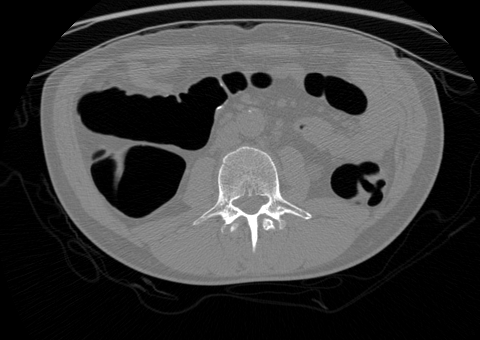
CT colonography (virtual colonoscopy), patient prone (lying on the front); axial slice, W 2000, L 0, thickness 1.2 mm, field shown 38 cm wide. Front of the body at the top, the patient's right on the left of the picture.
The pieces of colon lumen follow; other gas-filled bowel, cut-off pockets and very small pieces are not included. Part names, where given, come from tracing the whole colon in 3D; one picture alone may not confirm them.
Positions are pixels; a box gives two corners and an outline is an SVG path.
Height: about 5 cm above the top of the iliac crests. The open lumen of the colon shows in 6 places.
Transverse colon, on the patient's right, at outline M208 77L217 80L226 98L214 109L206 142L196 149L98 132L84 124L78 111L85 95L112 88L126 96L141 95L148 99L174 96L180 103L181 93L187 94L191 86Z: 3.6 cm wide, gas only. Ascending colon, on the patient's right, at outline M135 146L165 150L185 163L174 194L138 217L113 205L99 190L91 172L93 164L107 158L112 160V185L116 190L125 169L127 153Z: 4.4 cm wide, no fluid. Transverse colon, near the midline, at x1=222 y1=72 x2=246 y2=92: 1.4 cm wide, filled with gas. Transverse colon, near the midline, at x1=252 y1=73 x2=270 y2=87: 1.1 cm wide, no fluid. Transverse colon, on the patient's left, at outline M312 73H318L325 78L328 76L339 78L358 88L366 99L364 110L355 114L349 113L331 105L324 90L317 96L309 93L306 90L305 78Z: 2.1 cm wide, gas-filled, no fluid. Descending colon, on the patient's left, at outline M365 162L375 164L378 170L364 173L362 178L375 188L378 181L381 180L384 182L379 188L382 195L381 199L372 205L368 202L373 193L366 190L358 179L355 183L356 191L354 195L347 198L336 193L331 183L332 175L337 168L345 164L359 166Z: 1.9 cm wide, gas-filled, no fluid.
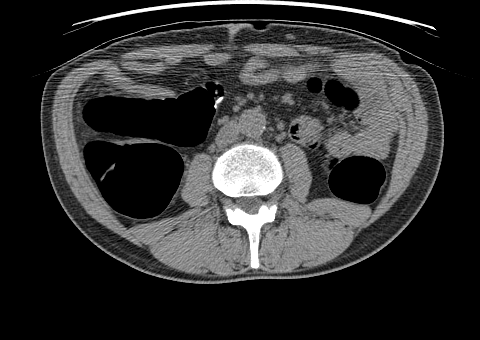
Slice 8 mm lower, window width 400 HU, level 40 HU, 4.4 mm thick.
4 separate pieces of colon lumen.
Transverse colon, on the patient's right, at outline M199 88L210 97L213 112L203 137L194 143L176 144L155 135L98 129L85 117L87 106L97 100L163 102L177 100Z: 3.6 cm wide, no fluid. Ascending colon, on the patient's right, at x1=86 y1=143 x2=182 y2=216: 5.0 cm wide, no fluid. Transverse colon, on the patient's left, at x1=326 y1=83 x2=343 y2=102: 1.1 cm wide, filled with gas. Descending colon, on the patient's left, at x1=330 y1=158 x2=384 y2=202: 3.4 cm wide, filled with gas.
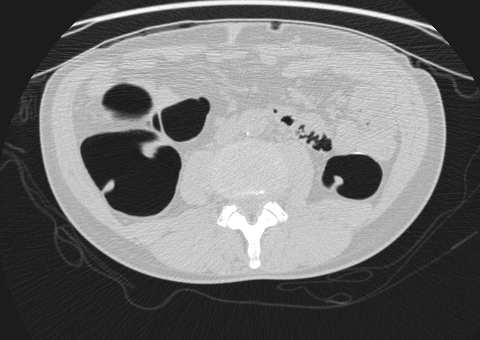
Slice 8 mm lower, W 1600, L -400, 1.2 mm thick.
4 separate pieces of colon lumen.
Ascending colon, on the patient's right, at x1=81 y1=130 x2=180 y2=215: 4.5 cm wide, filled with gas. Cecum, on the patient's right, at x1=103 y1=85 x2=150 y2=115: 2.2 cm wide, no fluid. Transverse colon, on the patient's right, at x1=161 y1=98 x2=208 y2=140: 2.8 cm wide, gas-filled, no fluid. Descending colon, on the patient's left, at x1=323 y1=155 x2=381 y2=198: 2.9 cm wide, gas only.